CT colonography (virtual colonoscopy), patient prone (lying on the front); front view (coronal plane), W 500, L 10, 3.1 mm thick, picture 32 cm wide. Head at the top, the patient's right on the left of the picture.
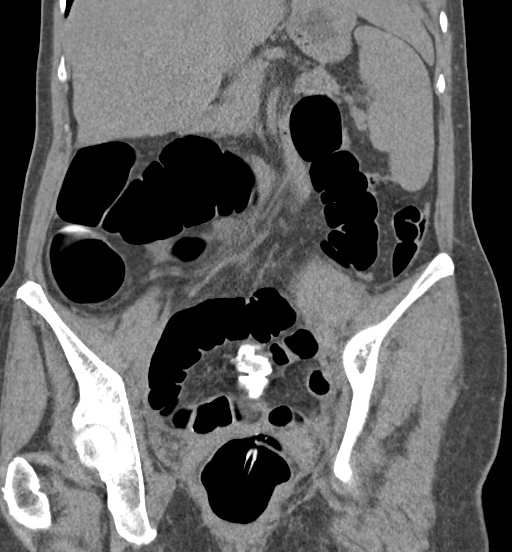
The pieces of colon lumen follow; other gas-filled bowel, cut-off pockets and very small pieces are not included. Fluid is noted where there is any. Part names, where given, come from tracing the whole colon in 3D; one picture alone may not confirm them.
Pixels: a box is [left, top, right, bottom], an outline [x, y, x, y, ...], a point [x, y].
9 separate pieces of colon lumen.
Colon, on the patient's right, at [53, 242, 123, 300]: 3.6 cm wide. Colon, on the patient's right, at [58, 143, 132, 224]: 3.4 cm wide. Colon, on the patient's right, at outline [188, 137, 212, 143, 221, 155, 228, 154, 244, 166, 250, 175, 245, 204, 240, 209, 234, 204, 230, 212, 221, 213, 215, 201, 211, 217, 188, 226, 181, 222, 179, 231, 149, 241, 128, 241, 119, 230, 106, 228, 107, 216, 132, 184, 144, 182, 144, 175, 153, 164, 165, 169, 163, 152, 175, 141]: 4.0 cm wide. Colon, on the patient's right, at outline [263, 289, 282, 298, 292, 310, 292, 322, 279, 328, 276, 335, 269, 332, 266, 341, 248, 331, 243, 336, 224, 336, 208, 349, 197, 346, 198, 358, 182, 367, 184, 376, 173, 382, 178, 387, 176, 395, 154, 408, 149, 399, 153, 390, 150, 369, 173, 316, 215, 300, 242, 298, 246, 307, 251, 298, 255, 302, 260, 300, 255, 295]: 2.6 cm wide. Colon, on the patient's right, at [178, 241, 200, 256]: 0.9 cm wide. Colon, on the patient's right, at outline [222, 397, 225, 398, 230, 418, 229, 422, 224, 424, 217, 423, 208, 431, 196, 431, 195, 424, 202, 407]: 1.4 cm wide. Rectum, near the midline, at outline [232, 441, 252, 442, 243, 456, 243, 484, 250, 477, 259, 448, 279, 457, 288, 470, 288, 477, 273, 485, 263, 509, 247, 522, 223, 518, 216, 513, 202, 479, 216, 453]: 2.5 cm wide, gas, with bright residue at its wall. Colon, near the midline, at [235, 346, 270, 396]: 1.4 cm wide, filled with fluid, contrast-tagged, about 720 HU. Colon, on the patient's left, at outline [309, 97, 330, 101, 339, 117, 339, 145, 322, 157, 338, 152, 351, 155, 356, 161, 356, 172, 365, 179, 363, 191, 375, 204, 371, 220, 376, 232, 375, 254, 364, 268, 350, 260, 341, 262, 323, 246, 326, 243, 339, 254, 329, 236, 332, 232, 344, 236, 347, 231, 343, 228, 345, 222, 334, 226, 328, 223, 325, 209, 338, 201, 324, 201, 326, 188, 318, 190, 314, 185, 311, 169, 320, 159, 304, 158, 293, 139, 293, 111]: 3.1 cm wide.